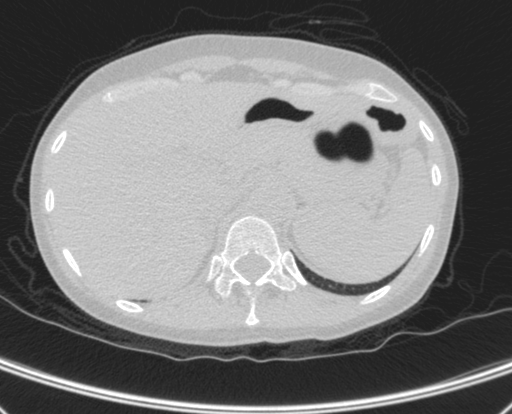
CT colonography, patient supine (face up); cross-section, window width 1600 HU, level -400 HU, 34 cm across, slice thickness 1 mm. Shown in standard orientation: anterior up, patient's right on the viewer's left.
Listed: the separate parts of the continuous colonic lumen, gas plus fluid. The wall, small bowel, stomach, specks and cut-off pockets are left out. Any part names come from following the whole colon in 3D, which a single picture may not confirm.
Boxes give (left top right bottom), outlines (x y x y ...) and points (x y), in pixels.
Level: about 15 cm above the iliac crests. Colon lumen: one piece.
1. Left colic (splenic) flexure, on the patient's left: (317 124 370 159); 2.0 cm wide; filled with gas.